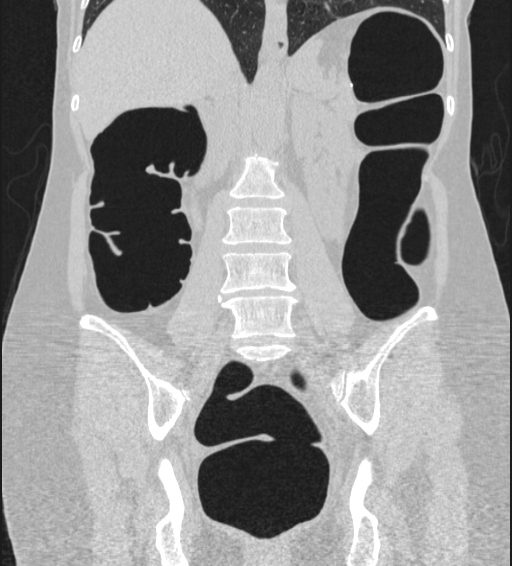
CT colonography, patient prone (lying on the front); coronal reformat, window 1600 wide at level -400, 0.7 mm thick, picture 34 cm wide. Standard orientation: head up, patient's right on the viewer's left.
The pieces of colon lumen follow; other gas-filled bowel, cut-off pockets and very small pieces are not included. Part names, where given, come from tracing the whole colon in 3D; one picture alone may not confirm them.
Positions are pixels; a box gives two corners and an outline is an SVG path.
The open lumen of the colon shows in 6 places.
1. Right colic (hepatic) flexure running into the ascending colon, on the patient's right: x1=89 y1=106 x2=205 y2=311; 4.3 cm wide; gas only.
2. Rectum near the sigmoid colon, across the midline: x1=195 y1=362 x2=328 y2=537; 6.2 cm wide; gas-filled, no fluid.
3. Descending colon, on the patient's left: outline M412 148L427 156L420 170L419 189L395 236L393 262L414 282L417 299L398 315L375 319L366 316L351 296L342 267L346 242L359 209L360 166L372 152Z; 4.0 cm wide; gas only.
4. Splenic flexure, on the patient's left: x1=349 y1=12 x2=442 y2=101; 5.5 cm wide; no fluid.
5. Descending colon, on the patient's left: x1=355 y1=94 x2=442 y2=145; 2.9 cm wide; filled with gas.
6. Transverse colon, on the patient's left: x1=401 y1=211 x2=428 y2=264; 1.7 cm wide; gas only.